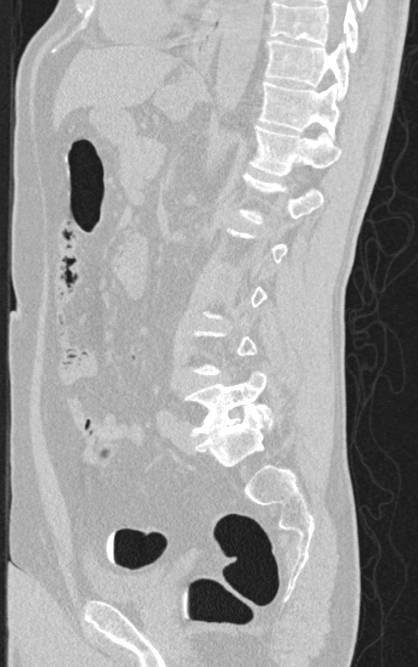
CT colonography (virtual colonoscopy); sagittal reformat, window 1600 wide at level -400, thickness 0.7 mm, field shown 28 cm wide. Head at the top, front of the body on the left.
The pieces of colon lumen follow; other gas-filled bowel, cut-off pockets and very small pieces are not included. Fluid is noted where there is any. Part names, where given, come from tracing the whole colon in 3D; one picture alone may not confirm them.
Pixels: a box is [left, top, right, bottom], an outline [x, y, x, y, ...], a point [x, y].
Patient prone (lying on the front): fluid settles along the anterior wall.
The plane lies 2 cm left of the midline. The open lumen of the colon shows in 4 places.
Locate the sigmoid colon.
[107, 530, 165, 568], 2.4 cm wide, 10% of it is fluid, tagged bright, near 860 HU, up to 7 mm deep, fluid at [107, 532, 116, 560].
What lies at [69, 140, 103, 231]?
Transverse colon, 2.1 cm wide.
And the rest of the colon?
Rectum, [183, 580, 252, 623], 2.7 cm wide, about 10% fluid, tagged bright, near 260 HU, up to 5 mm deep, fluid at [183, 588, 190, 617].
Rectum, [214, 514, 278, 604], 3.0 cm wide.